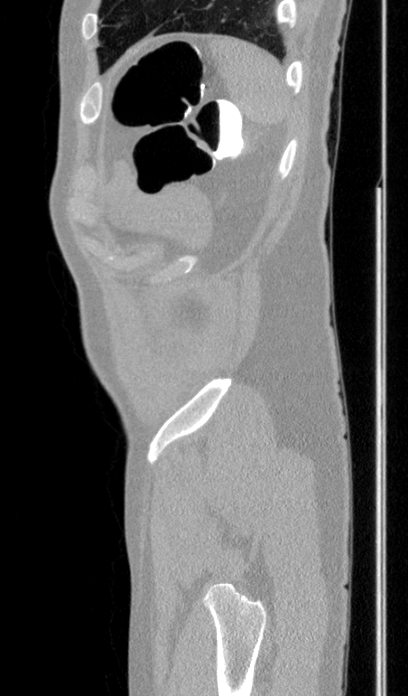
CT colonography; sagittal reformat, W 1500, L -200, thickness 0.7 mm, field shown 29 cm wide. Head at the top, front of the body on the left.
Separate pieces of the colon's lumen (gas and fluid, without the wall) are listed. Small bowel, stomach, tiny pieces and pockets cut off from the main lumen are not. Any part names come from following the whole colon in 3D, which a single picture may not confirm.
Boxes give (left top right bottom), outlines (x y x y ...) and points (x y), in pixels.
Patient supine (lying on the back): fluid settles along the back wall.
The plane lies 12 cm left of the midline. Colon lumen: 2 pieces.
Colon at (113 41 204 125): 4.3 cm wide, a little fluid, tagged bright, near 530 HU, up to 4 mm deep, fluid at (199 84 204 93). Colon at outline (217 100 235 105 241 116 243 143 237 155 217 158 206 171 168 181 153 193 143 190 138 184 134 158 139 141 166 126 179 125 194 146 211 158 216 150 202 136 196 119 204 106): 3.7 cm wide, about 25% fluid, tagged (980 HU), up to 25 mm deep, fluid at (209 100 243 163).